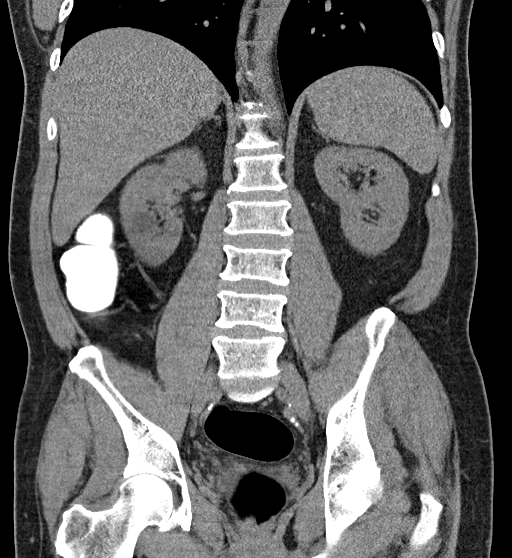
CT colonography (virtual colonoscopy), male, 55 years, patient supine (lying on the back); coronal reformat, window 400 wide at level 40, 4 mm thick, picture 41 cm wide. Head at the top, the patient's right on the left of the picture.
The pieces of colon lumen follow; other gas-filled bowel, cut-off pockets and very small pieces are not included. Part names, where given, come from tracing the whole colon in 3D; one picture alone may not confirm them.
In pixels: boxes by their left, top, right and bottom edges, outlines as x,y pairs in turn, points as (x, y).
Colon lumen: 3 pieces.
Loop of colon, on the patient's right, at (l=60, t=215, r=117, b=310): 4.0 cm wide, fluid-filled, almost no gas, contrast-tagged, about 710 HU. Loop of colon, across the midline, at (l=206, t=408, r=291, b=459): 3.5 cm wide, gas only. Rectum, near the midline, at (l=244, t=481, r=281, b=517): 2.2 cm wide, filled with gas.